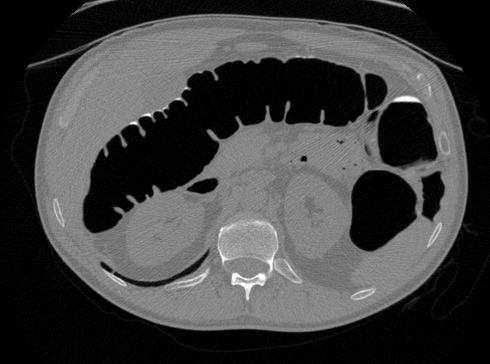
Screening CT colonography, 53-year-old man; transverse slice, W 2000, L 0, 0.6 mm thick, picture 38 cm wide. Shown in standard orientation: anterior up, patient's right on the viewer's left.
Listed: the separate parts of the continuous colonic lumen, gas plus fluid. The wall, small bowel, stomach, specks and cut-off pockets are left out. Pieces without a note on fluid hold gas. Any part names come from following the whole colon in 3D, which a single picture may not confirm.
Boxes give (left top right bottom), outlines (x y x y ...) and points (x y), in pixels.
Position: prone (face down), as the fluid layers on the front side.
Level: about 12 cm above the top of the iliac crests. 4 separate pieces of colon lumen.
1. Loop of colon, across the midline: outline (296 55 358 74 362 112 343 125 324 123 323 108 318 122 288 123 288 99 277 121 268 104 259 122 244 124 237 114 238 126 228 136 205 130 218 146 192 178 166 190 152 184 152 194 139 202 126 193 133 204 126 211 112 207 121 215 114 225 95 232 86 226 91 171 101 150 108 156 107 144 116 135 125 148 126 127 136 126 144 137 140 118 154 123 159 112 166 119 164 110 174 101 186 107 182 94 197 73 210 72 217 81 215 69 226 63 274 58 284 64); 5.1 cm wide; gas-filled; some tagged residue lies along the wall.
2. Loop of colon, on the patient's left: (350 171 415 250); 4.8 cm wide.
3. Loop of colon, on the patient's left: (365 74 386 108); 1.5 cm wide.
4. Loop of colon, on the patient's left: (378 96 436 165); 4.0 cm wide; about 5% fluid, contrast-tagged, about 960 HU, up to 6 mm deep, fluid at (393 96 420 103).